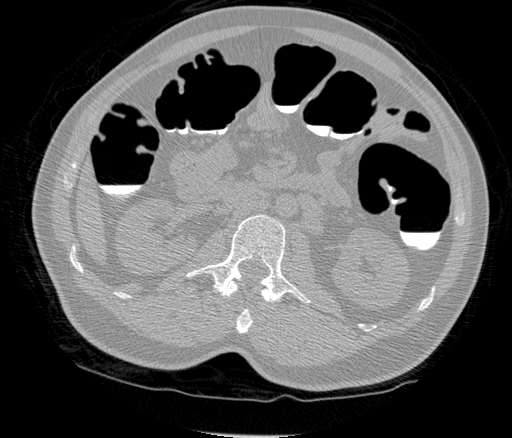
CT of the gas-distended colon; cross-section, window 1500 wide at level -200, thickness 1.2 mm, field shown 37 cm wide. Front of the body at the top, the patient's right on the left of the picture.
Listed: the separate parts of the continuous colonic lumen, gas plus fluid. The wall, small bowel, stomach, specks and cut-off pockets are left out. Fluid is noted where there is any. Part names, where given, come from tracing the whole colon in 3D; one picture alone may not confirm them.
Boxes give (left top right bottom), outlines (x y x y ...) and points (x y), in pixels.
Position: supine (lying on the back), as the fluid layers on the back side.
Height: about 8 cm above the iliac crests. 5 separate pieces of colon lumen.
1. Ascending colon near the hepatic flexure, on the patient's right: (91 104 158 196); 3.5 cm wide; 10% of it is fluid, tagged (1190 HU), up to 10 mm deep, fluid at (101 183 141 196).
2. Transverse colon running into the hepatic flexure, on the patient's right: outline (210 50 217 51 228 66 253 70 259 78 256 93 234 112 223 133 168 131 158 119 157 99 171 81 176 82 177 92 182 95 186 80 178 73 180 67 191 63 197 69 198 55 210 66 210 59 215 57 208 53); 4.0 cm wide; fluid fills about 5%, tagged bright, near 520 HU, up to 6 mm deep, fluid at (206 125 227 133) and (167 126 202 133).
3. Transverse colon, on the patient's left: (272 44 335 112); 3.3 cm wide; about 5% fluid, tagged (1460 HU), up to 6 mm deep, fluid at (276 104 297 112).
4. Transverse colon, on the patient's left: (304 71 375 139); 3.8 cm wide; about 10% fluid, tagged bright, near 1120 HU, fluid at (308 124 356 139).
5. Descending colon, on the patient's left: outline (375 144 404 149 434 168 448 185 448 212 430 247 418 248 402 238 402 216 396 213 396 206 407 198 393 197 396 188 385 177 377 183 385 192 387 207 374 213 362 205 359 163 363 153); 3.1 cm wide; about 10% fluid, tagged bright, near 1030 HU, up to 14 mm deep, fluid at (401 230 439 249).
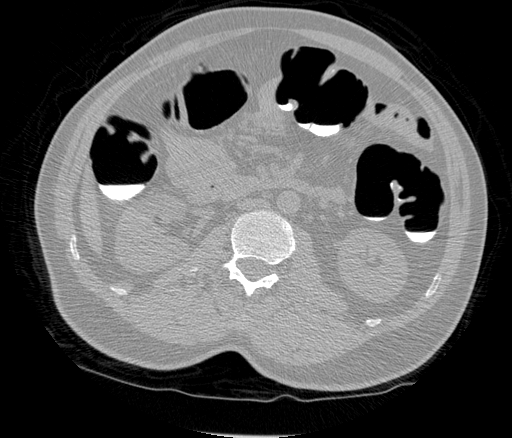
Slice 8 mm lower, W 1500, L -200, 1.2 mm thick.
The open lumen of the colon shows in 4 places.
1. Ascending colon near the hepatic flexure, on the patient's right: outline (114 116 138 124 147 131 148 138 132 129 125 137 131 144 144 143 146 149 139 154 143 164 152 155 156 161 151 176 142 182 143 188 125 199 114 199 103 192 90 154 94 137 101 127 109 135 116 132 109 122); 3.4 cm wide; 15% of it is fluid, tagged (1640 HU), up to 13 mm deep, fluid at (100 182 143 199).
2. Transverse colon near the hepatic flexure, on the patient's right: (184 70 246 128); 3.6 cm wide.
3. Transverse colon, on the patient's left: outline (301 47 327 50 334 57 320 75 319 86 345 70 366 87 361 110 347 126 341 122 332 134 321 136 303 127 294 113 299 107 296 99 287 110 277 101 276 93 284 77 282 57 292 50 290 59 293 59); 3.4 cm wide; 10% of it is fluid, tagged bright, near 1290 HU, up to 11 mm deep, fluid at (279 98 294 110) and (301 122 341 136).
4. Descending colon, on the patient's left: outline (377 144 412 155 419 161 421 172 426 167 437 176 442 201 429 239 419 242 408 236 405 221 414 215 401 215 400 207 417 197 399 197 404 187 395 178 388 183 392 207 386 215 365 215 357 209 357 164 362 153); 2.9 cm wide; 5% of it is fluid, tagged (1090 HU), up to 9 mm deep, fluid at (407 230 434 242).
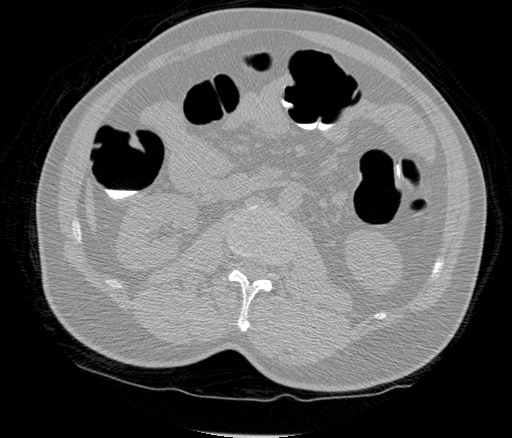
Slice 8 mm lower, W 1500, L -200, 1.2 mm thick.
Colon lumen: 5 pieces.
1. Ascending colon, on the patient's right: (91 126 163 198); 3.5 cm wide; fluid fills about 10%, contrast-tagged, about 1350 HU, up to 8 mm deep, fluid at (106 188 144 198).
2. Transverse colon near the hepatic flexure, on the patient's right: (184 75 238 123); 2.5 cm wide.
3. Transverse colon, on the patient's left: (283 50 359 128); 3.9 cm wide; 5% of it is fluid, contrast-tagged, about 920 HU, up to 9 mm deep, fluid at (283 100 291 106) and (301 117 339 128).
4. Descending colon, on the patient's left: (354 150 400 225); 3.2 cm wide.
5. Descending colon, on the patient's left: (402 160 417 181); 0.9 cm wide.